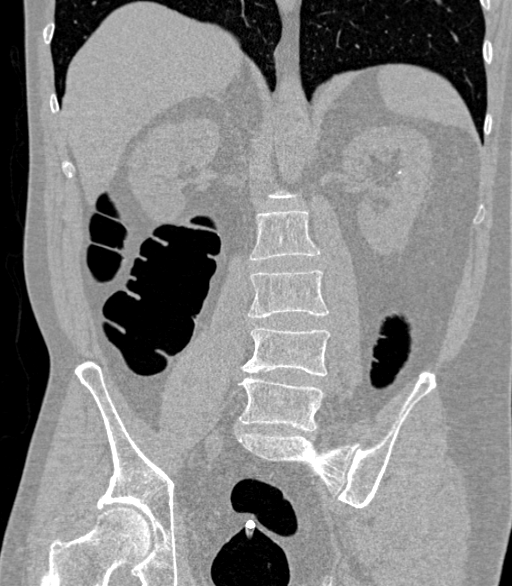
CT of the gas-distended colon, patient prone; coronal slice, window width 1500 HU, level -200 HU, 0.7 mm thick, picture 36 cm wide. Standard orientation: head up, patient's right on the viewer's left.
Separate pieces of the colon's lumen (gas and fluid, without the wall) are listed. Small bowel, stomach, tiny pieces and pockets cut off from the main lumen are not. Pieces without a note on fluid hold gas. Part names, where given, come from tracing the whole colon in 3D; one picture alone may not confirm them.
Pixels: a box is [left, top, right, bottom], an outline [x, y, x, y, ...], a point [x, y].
8 separate pieces of colon lumen.
1. Loop of colon, on the patient's right: [87, 245, 121, 281]; 2.0 cm wide.
2. Loop of colon, on the patient's right: [90, 213, 125, 247]; 1.9 cm wide.
3. Loop of colon, on the patient's right: [96, 194, 116, 217]; 1.0 cm wide.
4. Loop of colon, on the patient's right: outline [165, 225, 213, 232, 219, 239, 219, 250, 206, 254, 214, 260, 215, 268, 199, 311, 194, 317, 190, 315, 193, 328, 187, 343, 174, 354, 155, 348, 155, 353, 165, 359, 164, 367, 159, 372, 140, 374, 129, 366, 122, 351, 107, 336, 105, 323, 122, 335, 126, 329, 107, 318, 103, 308, 109, 297, 119, 291, 136, 301, 141, 299, 127, 286, 129, 280, 137, 280, 131, 271, 135, 259, 148, 259, 140, 254, 145, 240, 150, 238, 164, 247, 169, 244, 153, 234]; 4.9 cm wide.
5. Loop of colon, on the patient's right: [191, 217, 213, 227]; 0.6 cm wide.
6. Rectum, near the midline: [211, 528, 288, 585]; 3.4 cm wide; gas-filled; some tagged residue lies along the wall.
7. Loop of colon, near the midline: outline [244, 479, 257, 480, 278, 489, 282, 499, 289, 503, 295, 516, 296, 528, 292, 533, 280, 534, 264, 526, 255, 513, 236, 511, 233, 508, 231, 501, 233, 489]; 2.3 cm wide.
8. Loop of colon, on the patient's left: [371, 317, 409, 386]; 2.1 cm wide.